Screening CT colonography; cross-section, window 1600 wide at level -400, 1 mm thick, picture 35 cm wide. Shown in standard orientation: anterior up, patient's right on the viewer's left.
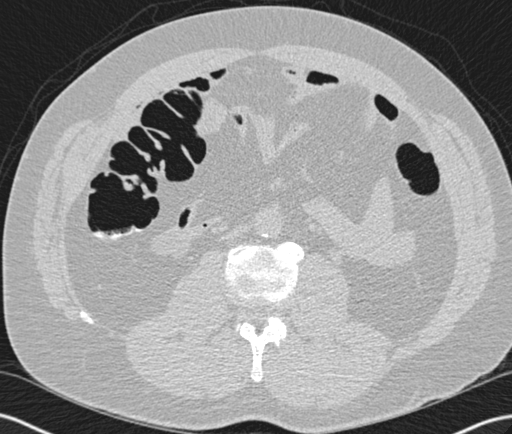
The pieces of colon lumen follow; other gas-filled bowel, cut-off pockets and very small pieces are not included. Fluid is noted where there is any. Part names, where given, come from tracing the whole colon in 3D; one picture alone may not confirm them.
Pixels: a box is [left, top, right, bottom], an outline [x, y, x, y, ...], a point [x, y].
Patient supine: fluid settles along the posterior wall.
The slice lies about 5 cm above the top of the iliac crests. 3 separate pieces of colon lumen.
1. Ascending colon, on the patient's right: [88, 173, 158, 239]; 3.0 cm wide; fluid fills about 10%, near 160 HU, up to 8 mm deep, fluid at [93, 229, 126, 239].
2. Cecum near the ascending colon, on the patient's right: outline [172, 91, 182, 91, 194, 103, 192, 92, 198, 96, 199, 116, 191, 125, 205, 153, 195, 162, 180, 143, 191, 175, 168, 179, 161, 158, 158, 169, 153, 164, 145, 170, 156, 182, 151, 191, 138, 174, 113, 169, 111, 151, 125, 142, 149, 163, 150, 153, 131, 141, 129, 132, 141, 128, 161, 151, 161, 142, 149, 131, 171, 137, 141, 118, 158, 100, 182, 119, 164, 98]; 1.8 cm wide.
3. Descending colon, on the patient's left: [397, 143, 438, 194]; 2.1 cm wide.